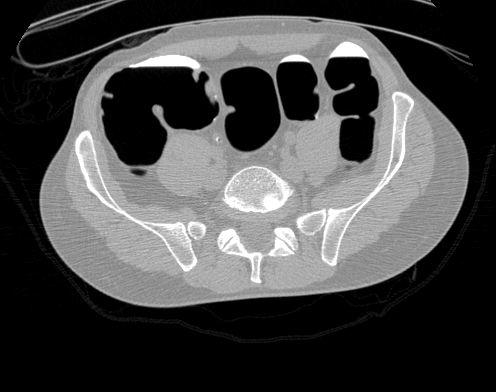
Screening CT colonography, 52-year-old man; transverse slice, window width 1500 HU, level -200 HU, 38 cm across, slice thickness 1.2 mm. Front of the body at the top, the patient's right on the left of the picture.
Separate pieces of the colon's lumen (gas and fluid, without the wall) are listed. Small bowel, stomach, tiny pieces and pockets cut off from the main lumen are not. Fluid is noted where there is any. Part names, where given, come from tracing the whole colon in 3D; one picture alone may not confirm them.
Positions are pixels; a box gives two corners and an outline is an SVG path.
Position: prone (face down), as the fluid layers on the anterior side.
Level: about 3 cm below the iliac crests. 4 separate pieces of colon lumen.
Stretch from the ascending colon to the cecum, on the patient's right, at outline M167 55L185 56L199 65L207 76L204 93L212 105L217 103V113L200 128H176L166 121L163 107L154 103L151 112L166 133L160 155L152 163H126L106 134L102 99H112L114 95L105 86L124 66Z: 4.2 cm wide, 10% of it is fluid, tagged (1170 HU), up to 13 mm deep, fluid at x1=124 y1=55 x2=201 y2=71. Sigmoid colon, near the midline, at x1=221 y1=67 x2=279 y2=150: 3.5 cm wide. Sigmoid colon, on the patient's left, at x1=277 y1=55 x2=318 y2=119: 2.9 cm wide, about 10% fluid, contrast-tagged, about 730 HU, up to 7 mm deep, fluid at x1=281 y1=55 x2=309 y2=63. Sigmoid colon near the descending colon, on the patient's left, at outline M344 42L359 46L367 54L369 74L377 85L376 106L367 114L374 123L371 151L360 161L345 158L340 148L342 121L359 119L360 116L339 114L333 106L334 97L353 89L355 83L334 89L325 76L331 53Z: 3.0 cm wide, fluid fills about 10%, tagged bright, near 1060 HU, up to 14 mm deep, fluid at x1=330 y1=42 x2=368 y2=59.